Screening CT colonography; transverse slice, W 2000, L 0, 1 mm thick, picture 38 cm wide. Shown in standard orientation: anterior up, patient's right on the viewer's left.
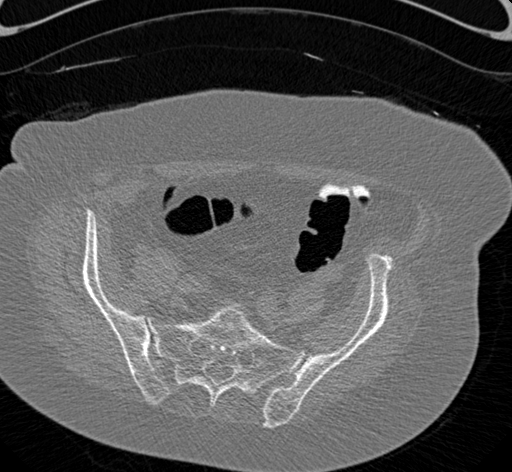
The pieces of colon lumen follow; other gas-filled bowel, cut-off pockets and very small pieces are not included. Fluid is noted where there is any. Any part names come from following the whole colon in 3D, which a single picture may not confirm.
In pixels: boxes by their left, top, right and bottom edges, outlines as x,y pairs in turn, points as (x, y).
Position: prone (lying on the front), as the fluid layers on the anterior side.
Height: about 6 cm below the top of the iliac crests. Colon lumen: 4 pieces.
| Part | Side | Place | Width | Content |
| --- | --- | --- | --- | --- |
| colonic loop | on the patient's right | (l=165, t=196, r=212, b=234) | 2.4 cm | gas |
| colonic loop | near the midline | (l=212, t=199, r=232, b=224) | 1.3 cm | gas |
| colonic loop | on the patient's left | outline (327,184,349,187,350,190,347,197,348,216,343,225,340,249,333,258,325,256,323,260,326,262,314,270,301,271,296,265,301,249,299,238,303,231,318,234,316,228,308,225,312,219,309,214,313,201) | 2.8 cm | 10% of it is fluid, tagged bright, near 810 HU, up to 13 mm deep, fluid at (l=316, t=184, r=350, b=201) |
| colonic loop | on the patient's left | (l=358, t=185, r=368, b=201) | 0.8 cm | fluid fills about 85%, contrast-tagged, about 920 HU, up to 10 mm deep, fluid at (l=358, t=185, r=368, b=198) |
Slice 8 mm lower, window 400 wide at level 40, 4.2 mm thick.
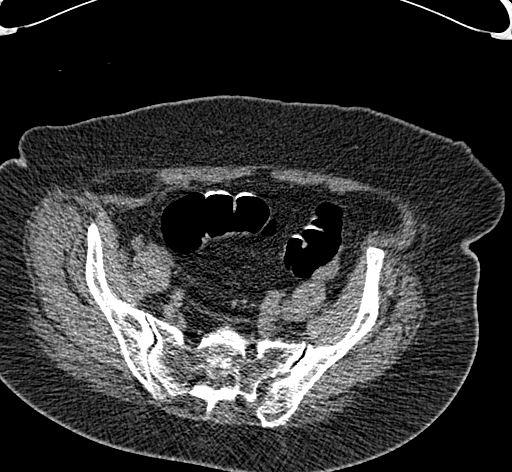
Colon lumen: 2 pieces.
| Part | Side | Place | Width | Content |
| --- | --- | --- | --- | --- |
| colonic loop | on the patient's right | outline (211,191,230,194,234,223,238,213,236,196,241,193,249,193,262,202,268,211,267,217,257,230,240,229,234,224,214,235,204,230,199,242,187,250,172,247,163,231,164,211,195,193,207,201,208,197,204,195) | 3.1 cm | under 5% fluid, contrast-tagged, about 740 HU, up to 5 mm deep, fluid at (l=204, t=191, r=229, b=197) |
| colonic loop | on the patient's left | outline (326,207,331,208,338,219,337,231,340,239,336,245,337,248,327,260,316,266,307,276,300,276,294,273,294,264,286,262,288,244,292,239,298,239,299,249,303,251,310,246,310,242,304,235,305,231,314,230,320,234,325,233,325,228,314,221,322,218,319,211) | 1.9 cm | gas-filled; some tagged residue lies along the wall |
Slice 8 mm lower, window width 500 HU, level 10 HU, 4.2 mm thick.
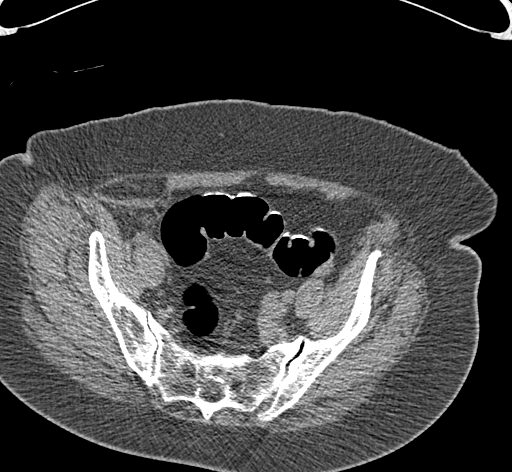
Colon lumen: 3 pieces.
| Part | Side | Place | Width | Content |
| --- | --- | --- | --- | --- |
| colonic loop | on the patient's right | outline (216,192,248,193,261,200,267,206,261,223,278,215,280,232,265,245,248,236,245,228,240,235,224,229,223,235,217,237,210,236,200,224,197,231,205,240,203,252,195,261,179,263,162,238,167,213,186,200) | 2.8 cm | a little fluid, tagged (450 HU), fluid at (l=225, t=193, r=252, b=200) |
| colonic loop | - | outline (196,291,200,292,206,298,205,300,214,308,212,309,215,312,215,320,213,325,210,327,211,328,207,330,202,327,201,328,204,332,200,329,196,330,196,327,192,327,187,322,185,315,186,312,201,308,196,303,191,303,188,299,192,297,189,296,191,292,196,294,200,293) | 1.5 cm | gas |
| colonic loop | on the patient's left | outline (319,235,325,236,332,243,331,248,327,248,328,255,326,258,318,263,308,274,304,274,305,267,303,265,296,267,294,275,284,271,274,255,275,248,280,241,286,237,287,240,284,246,289,251,293,247,295,239,305,240,306,246,312,249,317,245,317,236) | 1.6 cm | gas, with bright residue at its wall |